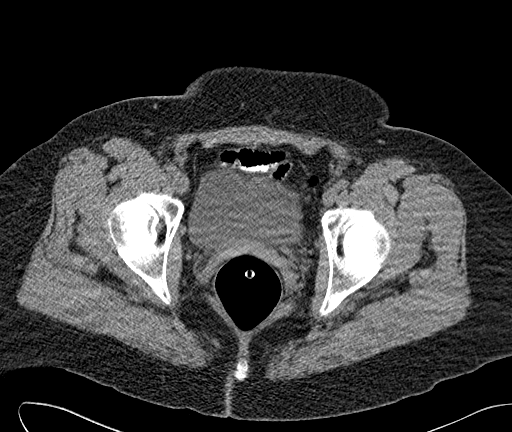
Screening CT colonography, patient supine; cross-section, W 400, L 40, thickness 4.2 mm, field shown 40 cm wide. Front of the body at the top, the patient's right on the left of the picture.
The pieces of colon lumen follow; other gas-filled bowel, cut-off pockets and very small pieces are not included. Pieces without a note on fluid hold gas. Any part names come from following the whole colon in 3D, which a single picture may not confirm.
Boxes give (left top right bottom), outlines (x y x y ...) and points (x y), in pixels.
Level: about 13 cm below the iliac crests. One piece of colon lumen.
1. Rectum, near the midline: (216 259 280 326); 4.4 cm wide.